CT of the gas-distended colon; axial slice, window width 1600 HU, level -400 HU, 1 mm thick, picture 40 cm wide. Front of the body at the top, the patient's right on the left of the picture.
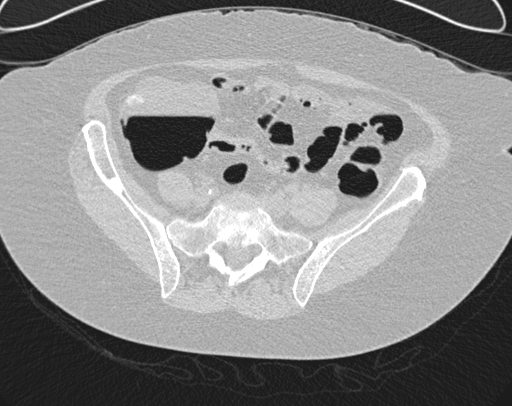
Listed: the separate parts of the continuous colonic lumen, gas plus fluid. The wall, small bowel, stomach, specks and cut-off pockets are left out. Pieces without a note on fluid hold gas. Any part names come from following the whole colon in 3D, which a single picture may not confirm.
Pixels: a box is [left, top, right, bottom], an outline [x, y, x, y, ...], a point [x, y].
The fluid lies against the front wall of the bowel, so the patient is prone.
Level: about 4 cm below the top of the iliac crests. Colon lumen: 4 pieces.
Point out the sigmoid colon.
On the patient's left, [351, 147, 379, 163], 1.2 cm wide.
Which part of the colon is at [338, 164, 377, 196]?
Junction of the sigmoid and descending colon, 2.0 cm wide.
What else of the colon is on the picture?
Ascending colon, on the patient's right, [123, 92, 213, 169], 5.3 cm wide, about 30% fluid, not tagged, about 50 HU, up to 20 mm deep, fluid at [123, 92, 210, 117].
Cecum, near the midline, [224, 164, 246, 182], 1.4 cm wide.